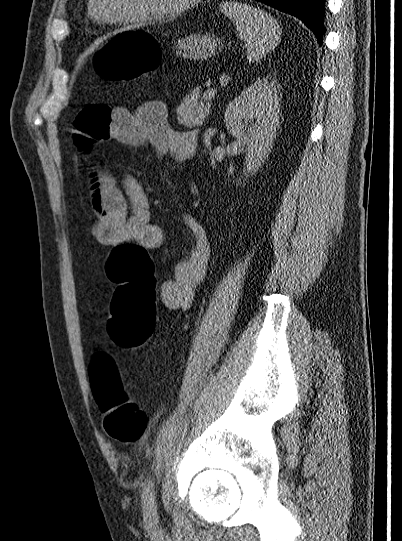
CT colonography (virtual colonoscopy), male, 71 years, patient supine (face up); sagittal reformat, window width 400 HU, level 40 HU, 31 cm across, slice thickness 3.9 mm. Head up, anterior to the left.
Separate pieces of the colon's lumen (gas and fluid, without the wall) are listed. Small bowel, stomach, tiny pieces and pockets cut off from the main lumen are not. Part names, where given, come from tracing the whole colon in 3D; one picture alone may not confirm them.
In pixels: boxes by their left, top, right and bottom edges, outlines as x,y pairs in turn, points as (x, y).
The plane lies 7 cm left of the midline. 4 separate pieces of colon lumen.
1. Junction of the sigmoid and descending colon: outline (100,358,106,358,112,363,120,384,119,390,125,398,104,409,95,396,91,371,91,366,94,361); 2.1 cm wide; gas only.
2. Left colic (splenic) flexure: (l=95, t=33, r=159, b=78); 3.2 cm wide; gas only.
3. Sigmoid colon: (l=105, t=405, r=144, b=440); 2.2 cm wide; gas only.
4. Sigmoid colon: (l=106, t=245, r=154, b=344); 3.1 cm wide; filled with gas.